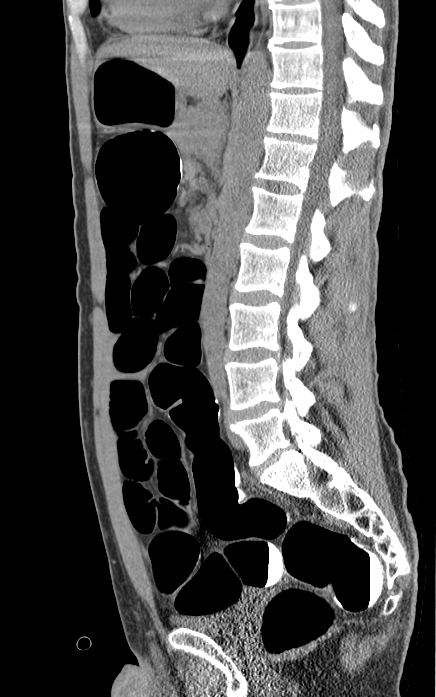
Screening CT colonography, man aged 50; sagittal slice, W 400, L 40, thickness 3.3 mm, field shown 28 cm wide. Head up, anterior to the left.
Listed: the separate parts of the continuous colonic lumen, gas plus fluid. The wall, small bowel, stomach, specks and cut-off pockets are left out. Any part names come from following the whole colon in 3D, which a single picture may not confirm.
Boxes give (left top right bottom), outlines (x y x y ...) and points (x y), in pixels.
The fluid lies against the back wall of the bowel, so the patient is supine (lying on the back).
The plane lies in the midline. 7 separate pieces of colon lumen.
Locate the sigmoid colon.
Outline (159 365 196 370 204 377 217 407 216 437 226 446 232 469 238 475 234 487 236 504 261 500 281 511 284 525 279 533 270 537 251 534 224 539 207 528 199 508 193 469 196 452 187 442 186 430 170 413 185 400 179 396 163 407 152 395 150 376), 2.6 cm wide, a little fluid, tagged bright, near 1690 HU, up to 3 mm deep, fluid at (234 471 238 483); (150 532 198 590), 2.8 cm wide, gas-filled, no fluid; outline (215 554 239 584 238 595 231 603 213 611 195 614 179 610 176 605 178 595 196 576 207 559), 2.8 cm wide, gas only; (226 542 281 585), 2.7 cm wide, about 30% fluid, tagged bright, near 1070 HU, up to 12 mm deep, fluid at (263 543 281 585).
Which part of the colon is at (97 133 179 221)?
Transverse colon, 5.2 cm wide, no fluid.
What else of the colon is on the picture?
Rectum, (263 591 331 651), 3.3 cm wide, gas-filled, no fluid.
Upper rectum or lowest sigmoid colon, outline (302 524 347 537 353 551 373 554 379 564 381 588 370 606 347 609 339 599 333 577 315 584 289 571 283 545 293 527), 3.4 cm wide, fluid fills about 10%, contrast-tagged, about 1380 HU, up to 11 mm deep, fluid at (365 552 381 606).